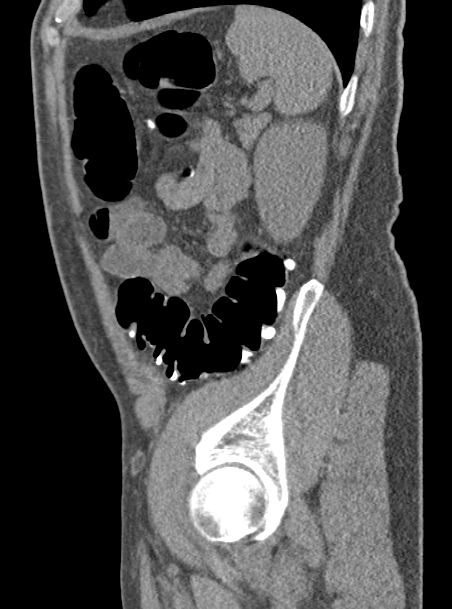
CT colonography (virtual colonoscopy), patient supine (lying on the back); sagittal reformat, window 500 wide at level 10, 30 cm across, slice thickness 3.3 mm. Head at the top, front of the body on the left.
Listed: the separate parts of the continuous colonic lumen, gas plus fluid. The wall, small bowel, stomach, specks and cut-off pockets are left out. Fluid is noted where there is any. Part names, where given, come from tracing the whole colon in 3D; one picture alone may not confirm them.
Boxes give (left top right bottom), outlines (x y x y ...) and points (x y), in pixels.
The plane lies 9 cm left of the midline. The open lumen of the colon shows in 5 places.
Transverse colon at (74 67 135 199): 3.6 cm wide. Sigmoid colon near the descending colon at outline (262 255 279 261 283 275 281 285 272 286 275 298 272 321 259 323 273 328 274 333 270 338 258 336 256 348 240 342 239 359 227 370 201 370 196 376 183 377 179 360 174 357 169 376 170 363 164 359 168 349 163 345 155 356 158 343 152 342 145 332 139 334 143 342 143 347 139 347 137 336 140 320 130 319 124 326 118 316 122 286 132 279 143 279 151 287 147 296 149 301 161 295 162 308 168 306 170 299 178 299 187 308 188 315 177 334 181 339 185 338 190 323 195 320 201 327 202 344 210 345 212 342 204 319 211 316 219 325 223 324 224 319 213 310 215 304 222 298 233 305 240 303 238 298 229 294 228 286 233 278 248 282 250 276 238 272 239 266): 2.6 cm wide, a little fluid, tagged bright, near 750 HU, up to 11 mm deep, fluid at (259 325 274 338). Splenic flexure at (125 32 213 86): 2.7 cm wide. Descending colon near the splenic flexure at (159 115 182 133): 1.1 cm wide. Descending colon running into the splenic flexure at (162 90 195 107): 1.0 cm wide.